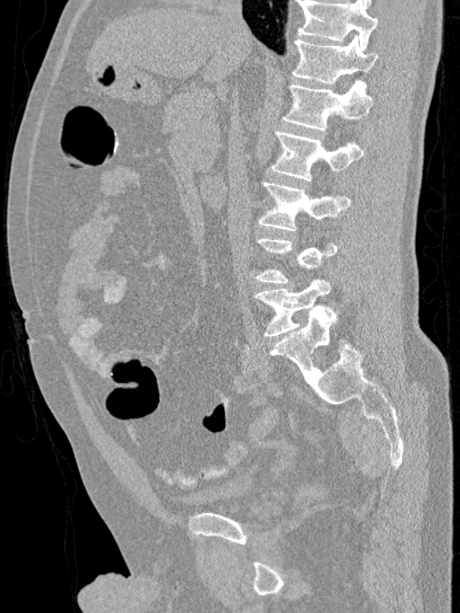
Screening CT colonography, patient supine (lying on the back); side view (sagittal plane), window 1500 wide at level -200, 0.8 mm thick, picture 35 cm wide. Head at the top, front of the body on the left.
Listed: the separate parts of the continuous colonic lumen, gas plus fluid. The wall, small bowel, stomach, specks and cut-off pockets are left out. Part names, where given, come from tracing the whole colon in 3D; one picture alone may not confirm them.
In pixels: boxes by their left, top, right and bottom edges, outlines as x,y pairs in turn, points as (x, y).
The plane lies 2 cm right of the midline. Colon lumen: 2 pieces.
Transverse colon at (l=61, t=106, r=118, b=164): 3.5 cm wide, a little fluid, tagged (440 HU), up to 5 mm deep, fluid at (l=113, t=139, r=118, b=151). Sigmoid colon at (l=106, t=360, r=158, b=418): 2.2 cm wide, no fluid.